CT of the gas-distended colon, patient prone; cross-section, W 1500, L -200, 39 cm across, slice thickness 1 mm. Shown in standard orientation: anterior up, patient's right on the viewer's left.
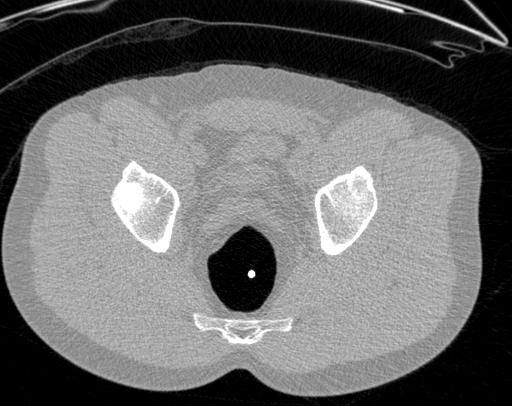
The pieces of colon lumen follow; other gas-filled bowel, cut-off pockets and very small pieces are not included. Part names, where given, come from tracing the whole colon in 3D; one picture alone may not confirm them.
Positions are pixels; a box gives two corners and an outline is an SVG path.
Height: about 11 cm below the top of the iliac crests. Colon lumen: one piece.
1. Rectum near the sigmoid colon, near the midline: x1=208 y1=227 x2=275 y2=310; 4.8 cm wide; gas-filled; some tagged residue lies along the wall.